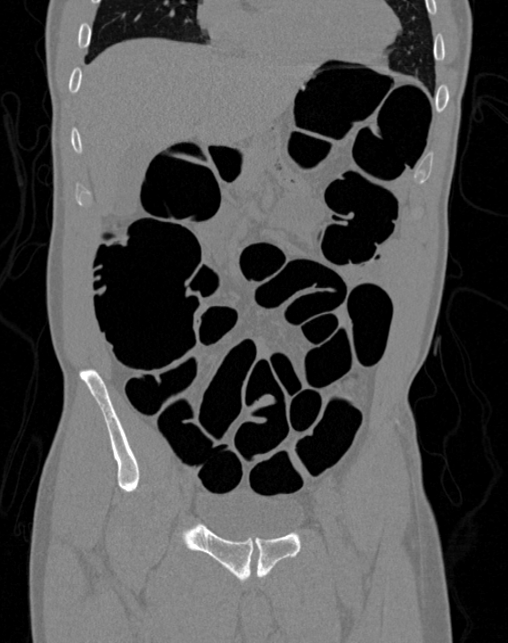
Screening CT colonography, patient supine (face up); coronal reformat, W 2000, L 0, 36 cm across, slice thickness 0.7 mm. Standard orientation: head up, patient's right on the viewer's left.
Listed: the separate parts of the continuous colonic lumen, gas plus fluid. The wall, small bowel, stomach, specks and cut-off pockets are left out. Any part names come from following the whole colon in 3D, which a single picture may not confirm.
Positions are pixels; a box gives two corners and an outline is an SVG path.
Colon lumen: 11 pieces.
Cecum, on the patient's right, at x1=94 y1=219 x2=200 y2=369: 6.2 cm wide, filled with gas. Right colic (hepatic) flexure, on the patient's right, at x1=141 y1=154 x2=220 y2=220: 3.9 cm wide, gas only. Right colic (hepatic) flexure, on the patient's right, at x1=170 y1=143 x2=202 y2=155: 0.8 cm wide, gas only. Sigmoid colon, near the midline, at outline M261 360L267 362L283 395L288 430L271 449L254 453L247 459L235 444L237 431L246 422L265 423L268 420L265 416H256L253 413L277 402L274 395L264 393L250 404L246 403L250 376Z: 2.2 cm wide, filled with gas. Sigmoid colon, near the midline, at x1=250 y1=451 x2=302 y2=494: 2.4 cm wide, gas only. Transverse colon, on the patient's left, at x1=288 y1=132 x2=330 y2=167: 2.1 cm wide, gas-filled, no fluid. Transverse colon, on the patient's left, at outline M335 60L358 64L332 65L333 68H368L392 80L373 111L362 120L352 121L350 128L337 139L301 128L296 124L294 113L297 93L303 92L317 74L331 68L320 67Z: 4.0 cm wide, gas-filled, no fluid. Sigmoid colon, on the patient's left, at outline M333 399L345 401L358 410L361 415L360 423L351 443L339 458L317 475H312L297 452V444L306 436L313 435L327 405Z: 2.7 cm wide, gas-filled, no fluid. Transverse colon, on the patient's left, at x1=322 y1=171 x2=397 y2=264: 2.9 cm wide, no fluid. Descending colon near the sigmoid colon, on the patient's left, at x1=348 y1=283 x2=392 y2=365: 3.0 cm wide, filled with gas. Descending colon, on the patient's left, at outline M404 85L419 89L429 102L431 115L425 145L412 167L405 162L395 178L383 179L367 172L355 161L353 147L359 131L365 127L375 137L383 138L378 124L379 112L390 94Z: 3.5 cm wide, filled with gas.